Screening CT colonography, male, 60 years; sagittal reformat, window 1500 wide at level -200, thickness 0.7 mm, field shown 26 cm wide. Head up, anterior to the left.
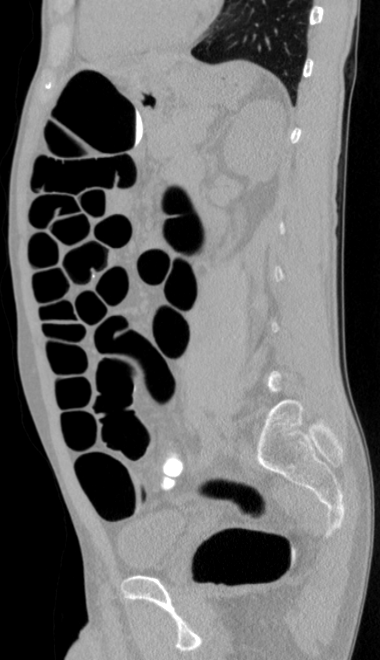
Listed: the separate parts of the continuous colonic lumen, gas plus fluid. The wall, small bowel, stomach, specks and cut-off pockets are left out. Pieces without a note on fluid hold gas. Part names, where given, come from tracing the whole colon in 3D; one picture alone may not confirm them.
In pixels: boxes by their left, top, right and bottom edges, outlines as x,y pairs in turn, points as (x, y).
Position: supine (face up), as the fluid layers on the back side.
The plane lies 4 cm left of the midline. 7 separate pieces of colon lumen.
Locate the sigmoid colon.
(l=75, t=453, r=134, b=520), 3.1 cm wide; outline (105,358,118,360,129,367,131,402,123,410,133,411,148,436,145,450,136,459,107,445,102,435,104,425,100,420,107,414,104,411,96,412,93,407,102,393,97,388,97,371), 2.6 cm wide.
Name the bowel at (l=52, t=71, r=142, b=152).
Transverse colon, 4.2 cm wide, 5% of it is fluid, tagged (750 HU), up to 7 mm deep, fluid at (l=133, t=114, r=142, b=144).
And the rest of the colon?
Transverse colon, outline (49,122,55,125,79,147,81,151,80,155,60,156,50,149,45,137,45,129), 1.4 cm wide.
Descending colon, (l=164, t=188, r=201, b=252), 2.3 cm wide.
Rectum, (l=193, t=529, r=291, b=584), 3.8 cm wide.
Rectosigmoid region, outline (222,481,224,484,229,483,234,484,235,486,239,484,240,487,242,486,250,488,252,491,253,490,259,496,261,501,259,512,257,509,254,512,253,510,250,512,248,509,246,512,244,507,242,507,241,504,232,496,231,498,227,498,226,496,216,496,203,490,211,482), 1.3 cm wide.